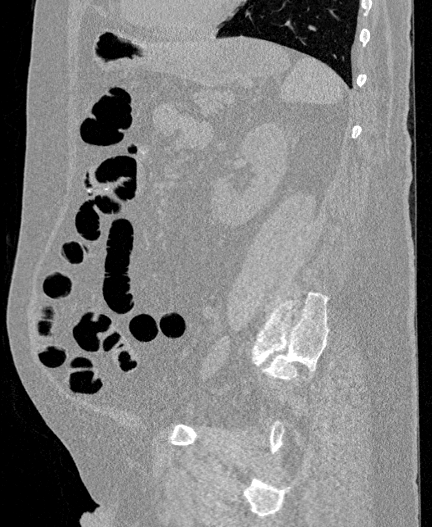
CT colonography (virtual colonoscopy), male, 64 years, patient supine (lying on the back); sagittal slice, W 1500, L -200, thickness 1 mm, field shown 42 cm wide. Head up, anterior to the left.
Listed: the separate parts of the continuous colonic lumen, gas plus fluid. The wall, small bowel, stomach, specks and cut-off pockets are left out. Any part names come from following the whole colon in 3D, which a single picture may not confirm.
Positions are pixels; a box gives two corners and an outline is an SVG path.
The plane lies 6 cm left of the midline. 6 separate pieces of colon lumen.
1. Colonic loop: x1=70 y1=371 x2=101 y2=393; 1.9 cm wide; filled with gas.
2. Colonic loop: x1=71 y1=357 x2=91 y2=366; 0.8 cm wide; gas only.
3. Colonic loop: outline M88 313H91L89 319L95 323L99 320L101 315L106 316L110 320V323L105 330L98 331L95 334L98 340V347L94 351L82 348L77 342L73 333V329L80 322L82 317Z; 2.1 cm wide; gas-filled, no fluid.
4. Colonic loop: x1=80 y1=88 x2=131 y2=145; 3.2 cm wide; no fluid.
5. Colonic loop: outline M115 333L119 335L117 341L108 350H105L103 346L105 339Z; 0.9 cm wide; gas only.
6. Colonic loop: outline M121 352L127 353L129 356V362L135 361V365L130 369L124 370L120 366L121 361L119 360V356Z; 0.9 cm wide; gas-filled, no fluid.